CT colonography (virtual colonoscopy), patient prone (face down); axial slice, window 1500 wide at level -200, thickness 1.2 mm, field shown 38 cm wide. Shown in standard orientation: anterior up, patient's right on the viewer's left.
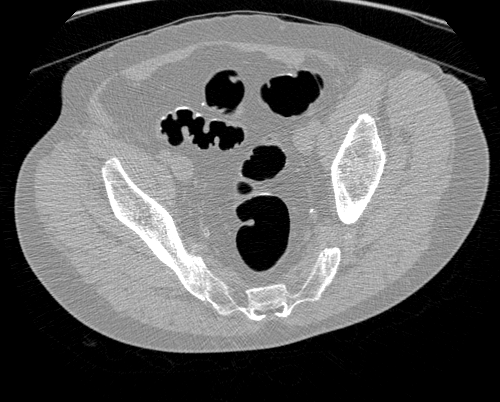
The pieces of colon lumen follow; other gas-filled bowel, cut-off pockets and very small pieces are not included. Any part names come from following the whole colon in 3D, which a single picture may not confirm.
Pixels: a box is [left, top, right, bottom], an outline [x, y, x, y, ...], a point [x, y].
Level: about 11 cm below the top of the iliac crests. 5 separate pieces of colon lumen.
1. Sigmoid colon, near the midline: outline [180, 106, 189, 108, 193, 120, 196, 118, 195, 114, 199, 114, 203, 119, 201, 131, 204, 134, 210, 131, 211, 122, 216, 121, 224, 123, 226, 127, 240, 128, 243, 135, 242, 140, 239, 143, 238, 141, 235, 142, 232, 147, 222, 149, 219, 146, 220, 138, 215, 135, 213, 144, 209, 142, 206, 148, 201, 148, 196, 142, 193, 142, 195, 135, 190, 133, 189, 127, 182, 125, 180, 127, 182, 139, 179, 143, 172, 144, 169, 141, 168, 134, 165, 131, 162, 132, 161, 124, 169, 115, 173, 120, 177, 120, 178, 115, 175, 109]; 1.4 cm wide; almost all gas.
2. Sigmoid colon, near the midline: [206, 71, 243, 111]; 2.2 cm wide; gas only.
3. Rectum near the sigmoid colon: [236, 196, 289, 270]; 3.2 cm wide; gas-filled, no fluid.
4. Sigmoid colon near the rectum, on the patient's left: [242, 146, 285, 180]; 2.3 cm wide; gas-filled, no fluid.
5. Sigmoid colon, on the patient's left: [261, 71, 318, 116]; 2.9 cm wide; filled with gas.